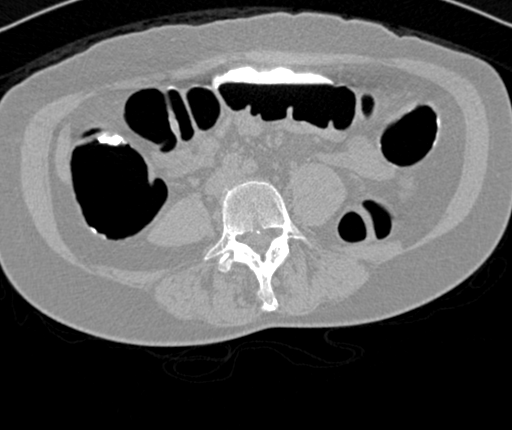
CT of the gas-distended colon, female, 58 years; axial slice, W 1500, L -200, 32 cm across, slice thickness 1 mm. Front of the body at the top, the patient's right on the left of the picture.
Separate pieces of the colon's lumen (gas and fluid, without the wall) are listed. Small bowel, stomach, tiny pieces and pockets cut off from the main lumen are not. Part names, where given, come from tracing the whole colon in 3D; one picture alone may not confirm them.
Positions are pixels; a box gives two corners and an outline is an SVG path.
Position: prone (face down), as the fluid layers on the anterior side.
Height: at the iliac crests. 7 separate pieces of colon lumen.
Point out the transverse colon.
On the patient's right, outline M198 87L210 91L216 99L219 109L215 121L205 129L199 127L188 98L181 97L192 129L188 139L182 138L170 97L164 95L169 129L175 138L174 145L168 150L161 149L164 141L157 143L144 137L132 129L126 120V103L141 90L155 89L168 94L171 90L182 92Z, 2.5 cm wide, gas-filled; some tagged residue lies along the wall; near the midline, x1=217 y1=67 x2=354 y2=128, 2.9 cm wide, fluid fills about 30%, tagged (940 HU), up to 13 mm deep, fluid at x1=217 y1=67 x2=333 y2=87; on the patient's left, x1=363 y1=97 x2=372 y2=113, 0.6 cm wide, gas only; on the patient's left, x1=381 y1=106 x2=436 y2=165, 2.7 cm wide, gas-filled; some tagged residue lies along the wall.
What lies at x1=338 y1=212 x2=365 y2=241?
Descending colon, 1.6 cm wide, gas only.
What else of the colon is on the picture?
Ascending colon, on the patient's right, x1=71 y1=134 x2=166 y2=238, 4.7 cm wide, 5% of it is fluid, contrast-tagged, about 1080 HU, up to 8 mm deep, fluid at x1=98 y1=134 x2=125 y2=146.
Descending colon, on the patient's left, outline M365 201L373 202L388 214L390 227L388 233L383 237H377L373 217L369 210L363 204Z, 1.1 cm wide, no fluid.